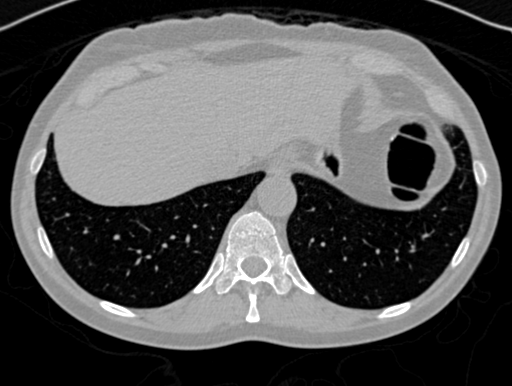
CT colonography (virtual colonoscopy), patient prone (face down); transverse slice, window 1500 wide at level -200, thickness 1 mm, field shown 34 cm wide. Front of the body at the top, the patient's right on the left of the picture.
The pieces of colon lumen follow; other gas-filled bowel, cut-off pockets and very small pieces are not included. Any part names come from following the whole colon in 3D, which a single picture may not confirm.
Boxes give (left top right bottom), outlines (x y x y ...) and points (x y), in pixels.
Level: about 18 cm above the iliac crests. 3 separate pieces of colon lumen.
1. Left colic (splenic) flexure, on the patient's left: (388 136 434 189); 2.9 cm wide; no fluid.
2. Left colic (splenic) flexure, on the patient's left: (392 188 417 200); 0.6 cm wide; filled with gas.
3. Left colic (splenic) flexure, on the patient's left: (400 124 424 138); 0.8 cm wide; no fluid.